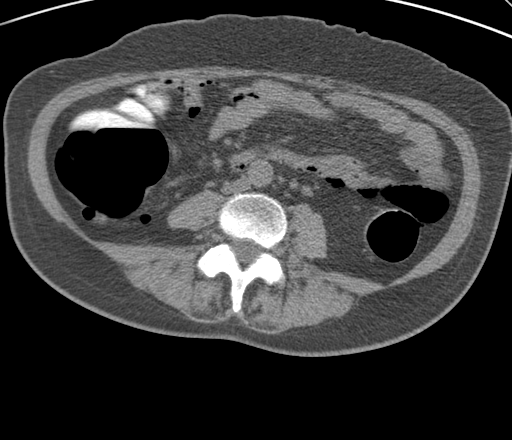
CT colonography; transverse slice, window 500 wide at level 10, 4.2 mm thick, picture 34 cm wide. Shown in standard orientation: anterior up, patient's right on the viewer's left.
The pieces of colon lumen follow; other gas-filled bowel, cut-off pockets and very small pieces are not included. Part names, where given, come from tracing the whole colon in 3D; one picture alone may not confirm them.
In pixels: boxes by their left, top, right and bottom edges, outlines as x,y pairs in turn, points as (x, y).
Position: prone (lying on the front), as the fluid layers on the anterior side.
The slice lies about 1 cm above the iliac crests. The open lumen of the colon shows in 2 places.
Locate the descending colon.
On the patient's left, (l=369, t=213, r=417, b=259), 3.0 cm wide, filled with gas.
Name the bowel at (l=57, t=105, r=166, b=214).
Ascending colon near the cecum, 5.5 cm wide, fluid fills about 20%, tagged bright, near 240 HU, up to 20 mm deep, fluid at (l=72, t=105, r=151, b=133).